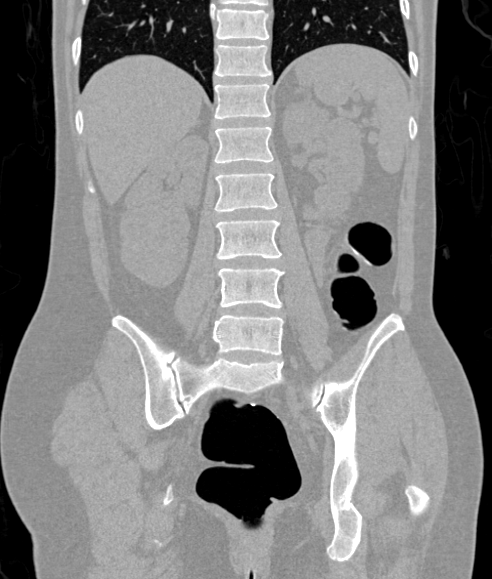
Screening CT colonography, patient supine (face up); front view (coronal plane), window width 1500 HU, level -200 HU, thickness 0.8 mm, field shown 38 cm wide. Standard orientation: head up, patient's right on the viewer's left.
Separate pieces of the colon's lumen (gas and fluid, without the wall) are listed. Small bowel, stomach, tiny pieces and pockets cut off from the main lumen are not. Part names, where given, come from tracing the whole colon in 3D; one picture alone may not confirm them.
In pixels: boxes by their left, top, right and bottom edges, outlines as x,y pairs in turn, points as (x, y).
4 separate pieces of colon lumen.
1. Rectum near the sigmoid colon, across the midline: (l=196, t=400, r=300, b=525); 4.5 cm wide; filled with gas.
2. Descending colon, on the patient's left: (l=331, t=277, r=376, b=328); 3.1 cm wide; gas-filled, no fluid.
3. Descending colon, on the patient's left: (l=339, t=254, r=358, b=272); 1.3 cm wide; filled with gas.
4. Descending colon, on the patient's left: (l=349, t=222, r=390, b=264); 2.6 cm wide; gas-filled; some tagged residue lies along the wall.